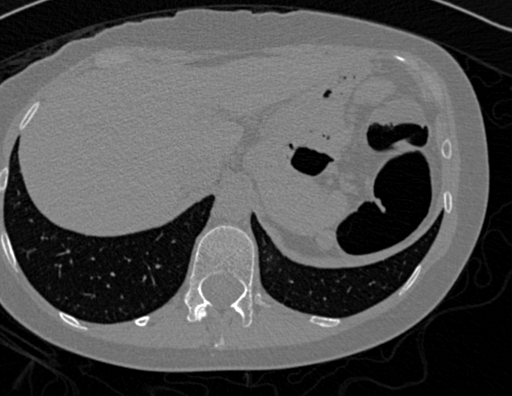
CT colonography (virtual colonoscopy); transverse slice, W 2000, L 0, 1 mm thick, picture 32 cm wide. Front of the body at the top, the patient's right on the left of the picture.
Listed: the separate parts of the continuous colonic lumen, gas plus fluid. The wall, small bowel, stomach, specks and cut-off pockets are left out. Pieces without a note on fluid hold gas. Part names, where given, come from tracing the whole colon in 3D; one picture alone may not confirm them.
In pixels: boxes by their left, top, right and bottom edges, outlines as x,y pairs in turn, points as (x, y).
The fluid lies against the anterior wall of the bowel, so the patient is prone (face down).
Height: about 14 cm above the top of the iliac crests. The open lumen of the colon shows in 2 places.
| Part | Side | Place | Width | Content |
| --- | --- | --- | --- | --- |
| descending colon running into the splenic flexure | on the patient's left | outline (414,152,421,154,428,168,430,201,426,214,410,233,389,246,360,254,347,252,337,238,340,224,365,202,373,202,384,214,386,207,374,192,376,178,390,160) | 3.3 cm | gas |
| splenic flexure running into the transverse colon | on the patient's left | (l=367, t=97, r=427, b=149) | 2.5 cm | 50% of it is fluid, untagged (0 HU), up to 20 mm deep, fluid at (l=371, t=97, r=425, b=128) |